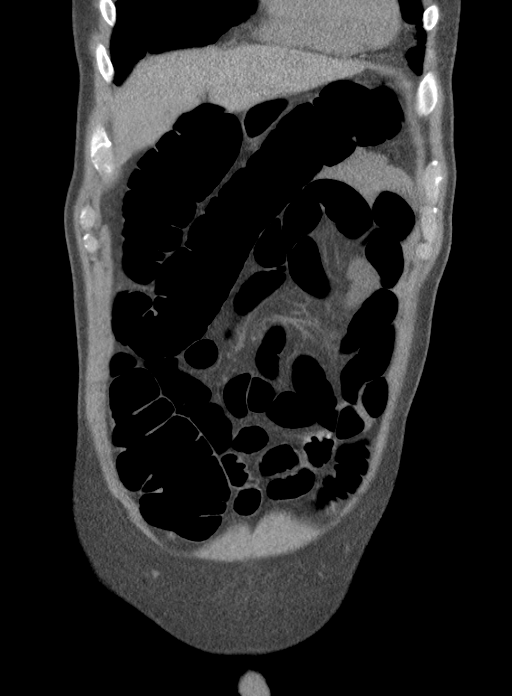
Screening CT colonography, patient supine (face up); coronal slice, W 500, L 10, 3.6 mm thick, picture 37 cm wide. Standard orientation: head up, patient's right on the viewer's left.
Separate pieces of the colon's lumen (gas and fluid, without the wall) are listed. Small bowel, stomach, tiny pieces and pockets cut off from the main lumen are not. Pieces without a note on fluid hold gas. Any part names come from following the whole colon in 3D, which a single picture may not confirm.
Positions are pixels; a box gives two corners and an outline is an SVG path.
5 separate pieces of colon lumen.
Colon, on the patient's right, at outline M135 369L148 373L157 394L123 419L137 416L161 399L172 407L164 419L138 438H148L175 417L183 418L196 432L191 441L201 439L206 444L208 457L216 461L222 473L228 490L227 496L218 501L223 509L202 511L191 517L219 518L205 537L190 538L171 527L149 522L142 511V498L165 492L162 485L145 489L154 478L152 471L133 489L121 477L118 460L128 446L115 439L118 422L111 405V387L116 379Z: 4.2 cm wide. Colon, on the patient's right, at x1=112 y1=355 x2=132 y2=374: 1.0 cm wide. Colon, across the midline, at outline M342 83L392 97L399 113L396 131L365 144L352 133L348 139L354 146L347 155L320 164L259 229L199 337L184 347L177 343V353L150 358L124 343L115 328L119 298L142 295L150 304L139 317L151 312L157 318L156 299L169 297L157 292L163 267L182 248L194 251L186 243L212 200L247 168L286 116L301 105L314 109L328 86Z: 4.4 cm wide. Colon, on the patient's right, at outline M205 105L217 107L219 113L230 114L236 120L240 132L236 155L207 194L201 199H189L194 208L186 224H165L177 229L179 241L168 250L152 246L153 251L161 254L157 259L147 258L157 264L152 277L138 280L126 263L124 208L133 190L130 181L136 171L143 169L139 163L148 152H160L157 144L165 135L173 132L179 138L182 136L175 128L182 117Z: 4.4 cm wide. Colon, on the patient's left, at outline M360 445L364 449V454H359L364 461V468L362 471H355L358 479L352 488H342V494H338L334 490L330 489V481H336L338 478L339 472L337 467L342 463L339 459L340 454L348 449L353 450Z: 1.4 cm wide.